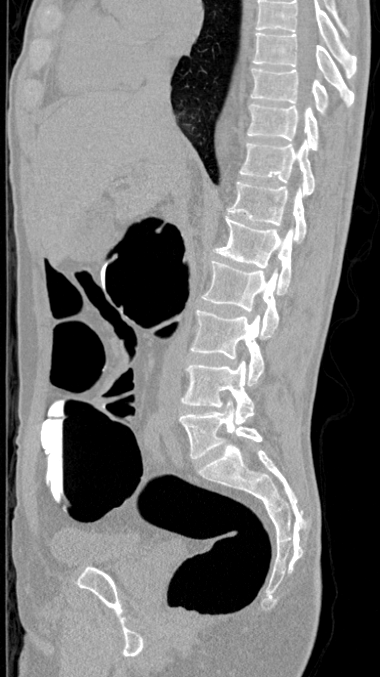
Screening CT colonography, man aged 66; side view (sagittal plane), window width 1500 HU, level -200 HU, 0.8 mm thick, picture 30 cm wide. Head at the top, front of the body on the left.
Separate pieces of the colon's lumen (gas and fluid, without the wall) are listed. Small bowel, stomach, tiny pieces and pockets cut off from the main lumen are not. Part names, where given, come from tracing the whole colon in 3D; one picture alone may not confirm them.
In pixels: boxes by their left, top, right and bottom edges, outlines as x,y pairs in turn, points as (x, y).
The fluid lies against the anterior wall of the bowel, so the patient is prone.
The plane lies 2 cm right of the midline. 6 separate pieces of colon lumen.
| Part | Place | Width | Content |
| --- | --- | --- | --- |
| colonic loop | (l=41, t=400, r=142, b=521) | 7.3 cm | fluid fills about 20%, tagged bright, near 890 HU, up to 21 mm deep, fluid at (l=41, t=400, r=67, b=509) |
| colonic loop | outline (45,259,79,293,82,302,81,307,76,313,62,318,54,317,47,287) | 2.4 cm | gas-filled, no fluid |
| colonic loop | (l=50, t=322, r=104, b=392) | 4.1 cm | gas-filled, no fluid |
| colonic loop | (l=106, t=218, r=188, b=327) | 5.8 cm | gas-filled; some tagged residue lies along the wall |
| colonic loop | outline (165,475,227,497,249,509,260,521,269,541,270,558,263,583,249,603,218,614,169,604,169,585,182,563,210,551,217,541,234,537,238,531,193,538,145,519,139,510,139,496,149,481) | 5.1 cm | gas only |
| colonic loop | (l=155, t=323, r=176, b=337) | 0.7 cm | gas-filled, no fluid |